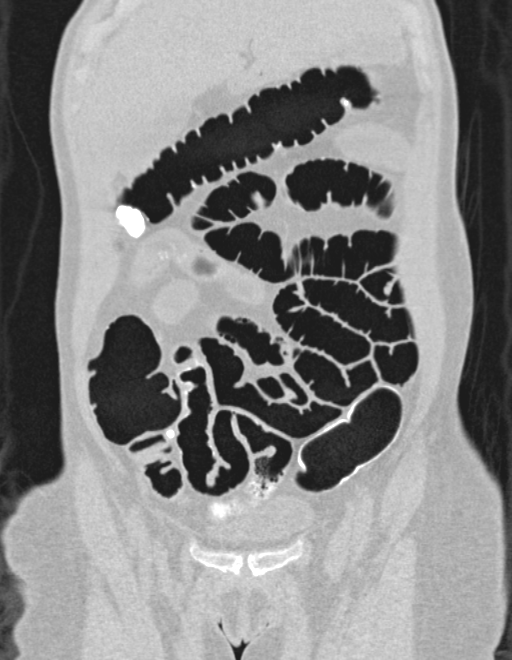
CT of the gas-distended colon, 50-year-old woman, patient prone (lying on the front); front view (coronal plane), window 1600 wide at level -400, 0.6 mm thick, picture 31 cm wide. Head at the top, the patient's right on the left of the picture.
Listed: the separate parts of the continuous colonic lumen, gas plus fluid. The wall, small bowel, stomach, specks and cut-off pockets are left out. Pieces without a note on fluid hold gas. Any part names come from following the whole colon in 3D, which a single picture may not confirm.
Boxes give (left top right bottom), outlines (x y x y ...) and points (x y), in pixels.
The open lumen of the colon shows in 3 places.
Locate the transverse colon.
Across the midline, outline (340 68 364 76 372 93 364 107 341 96 339 119 329 124 321 117 324 128 318 133 312 128 306 143 294 139 284 145 279 139 270 142 266 156 256 153 254 161 244 156 242 167 233 159 232 169 219 164 217 179 190 179 190 191 177 203 166 192 171 211 156 223 140 211 144 228 137 236 120 223 116 210 126 204 125 190 154 168 164 150 176 154 176 145 185 144 190 132 201 137 210 118 223 114 232 124 237 110 250 114 250 98 262 90 282 85 290 90 311 69 325 76), 3.1 cm wide, fluid fills about 5%, contrast-tagged, about 2610 HU, fluid at (116 205 144 236).
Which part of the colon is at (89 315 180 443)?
Cecum, 3.7 cm wide.
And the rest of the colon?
Sigmoid colon, on the patient's left, outline (378 387 392 389 400 399 400 421 391 441 368 461 358 463 335 486 325 490 302 486 297 479 305 463 301 461 305 444 339 420 349 420 357 403), 2.9 cm wide, gas, with bright residue at its wall.